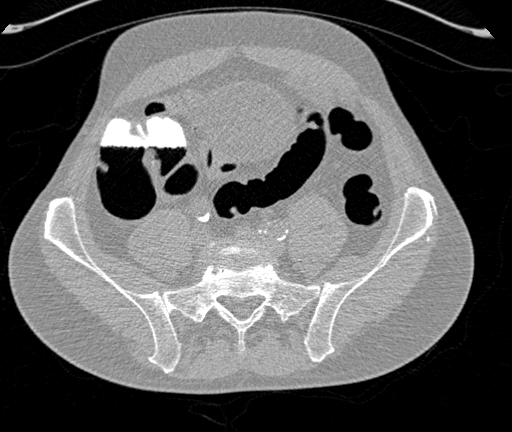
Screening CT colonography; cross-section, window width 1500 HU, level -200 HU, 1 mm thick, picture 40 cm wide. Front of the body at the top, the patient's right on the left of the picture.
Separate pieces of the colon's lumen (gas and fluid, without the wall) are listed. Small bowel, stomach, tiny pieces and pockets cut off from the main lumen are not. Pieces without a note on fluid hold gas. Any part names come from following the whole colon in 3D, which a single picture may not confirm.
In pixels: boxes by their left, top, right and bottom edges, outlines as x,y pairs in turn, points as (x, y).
Patient prone: fluid settles along the front wall.
Height: about 4 cm below the top of the iliac crests. Colon lumen: 7 pieces.
Ascending colon near the cecum, on the patient's right, at (l=97, t=118, r=155, b=218): 4.0 cm wide, fluid fills about 30%, contrast-tagged, about 700 HU, up to 26 mm deep, fluid at (l=100, t=118, r=147, b=150). Cecum, on the patient's right, at (l=150, t=115, r=185, b=175): 2.6 cm wide, 70% of it is fluid, tagged (760 HU), up to 27 mm deep, fluid at (l=150, t=115, r=185, b=149). Cecum, on the patient's right, at (l=165, t=165, r=196, b=193): 1.7 cm wide. Sigmoid colon, on the patient's left, at outline (307,129,322,130,324,149,316,167,295,191,265,206,252,205,244,213,232,205,228,209,231,217,218,213,213,201,219,189,230,182,245,186,250,180,263,182): 2.5 cm wide. Sigmoid colon, on the patient's left, at (l=308, t=113, r=322, b=125): 0.5 cm wide. Sigmoid colon, on the patient's left, at outline (335,108,340,108,349,112,354,121,363,122,367,126,371,138,364,148,352,149,347,147,343,144,341,133,332,133,329,115): 2.1 cm wide. Sigmoid-descending junction, on the patient's left, at (l=343, t=175, r=380, b=224): 2.2 cm wide.
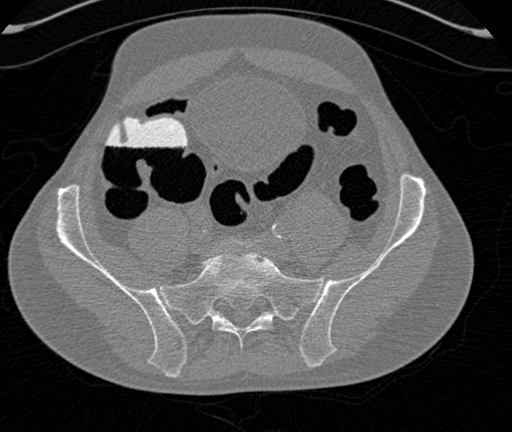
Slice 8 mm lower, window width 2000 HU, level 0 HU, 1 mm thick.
5 separate pieces of colon lumen.
Cecum near the ascending colon, on the patient's right, at outline (160,115,182,124,184,146,180,157,194,154,201,161,205,173,202,186,192,200,168,200,151,183,154,166,143,157,138,158,134,166,140,184,132,189,147,195,146,204,134,217,119,217,106,205,106,193,119,187,106,178,102,166,108,137,118,125,119,140,123,143,127,140,128,117,145,121): 3.8 cm wide, 30% of it is fluid, tagged (730 HU), up to 28 mm deep, fluid at (l=106, t=115, r=184, b=150). Sigmoid colon, near the midline, at (l=210, t=180, r=249, b=224): 2.0 cm wide. Sigmoid colon, on the patient's left, at outline (302,146,311,148,312,158,301,182,286,194,263,200,257,197,254,186,258,182,267,185,269,175,290,154,297,152): 2.1 cm wide. Sigmoid colon, on the patient's left, at (l=318, t=102, r=355, b=135): 1.7 cm wide. Sigmoid-descending junction, on the patient's left, at (l=340, t=165, r=377, b=220): 2.4 cm wide.
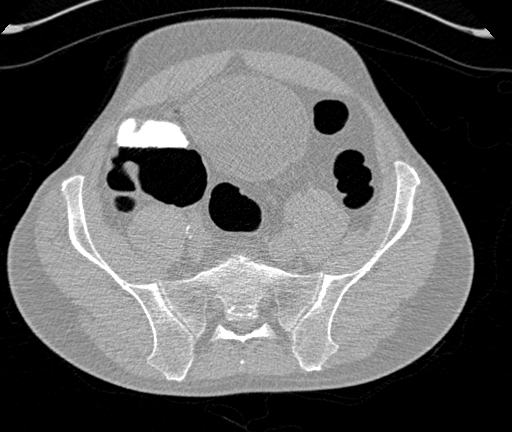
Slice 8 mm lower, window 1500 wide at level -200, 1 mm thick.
5 separate pieces of colon lumen.
Cecum near the ascending colon, on the patient's right, at (l=107, t=119, r=206, b=206): 4.6 cm wide, 30% of it is fluid, tagged (740 HU), up to 25 mm deep, fluid at (l=118, t=119, r=188, b=150). Ascending colon near the cecum, on the patient's right, at (l=116, t=197, r=133, b=210): 0.9 cm wide. Sigmoid colon, near the midline, at (l=209, t=183, r=260, b=230): 3.0 cm wide. Sigmoid colon, on the patient's left, at (l=314, t=100, r=347, b=133): 2.4 cm wide. Sigmoid-descending junction, on the patient's left, at (l=334, t=150, r=372, b=207): 2.4 cm wide.